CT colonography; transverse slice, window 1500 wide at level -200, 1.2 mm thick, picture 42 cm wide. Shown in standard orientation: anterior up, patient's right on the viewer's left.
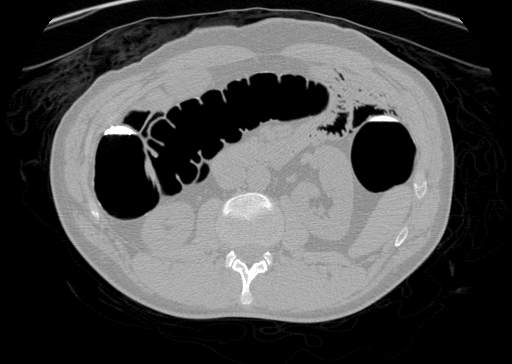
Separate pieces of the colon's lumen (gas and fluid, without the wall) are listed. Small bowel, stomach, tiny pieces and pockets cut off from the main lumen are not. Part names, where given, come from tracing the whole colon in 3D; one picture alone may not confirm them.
In pixels: boxes by their left, top, right and bottom edges, outlines as x,y pairs in turn, points as (x, y).
Patient prone (lying on the front): fluid settles along the anterior wall.
Height: about 8 cm above the iliac crests. 3 separate pieces of colon lumen.
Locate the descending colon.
On the patient's left, (l=351, t=116, r=415, b=191), 5.0 cm wide, about 5% fluid, tagged (980 HU), up to 6 mm deep, fluid at (l=372, t=116, r=397, b=122).
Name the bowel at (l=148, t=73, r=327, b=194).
Transverse colon running into the hepatic flexure, 3.7 cm wide, filled with gas.
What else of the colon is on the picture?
Ascending colon near the hepatic flexure, on the patient's right, (l=95, t=126, r=158, b=218), 4.2 cm wide, about 5% fluid, tagged bright, near 1750 HU, up to 9 mm deep, fluid at (l=104, t=126, r=133, b=136).